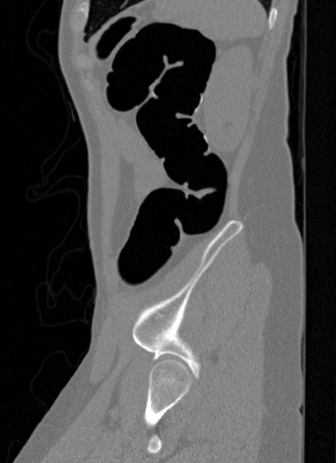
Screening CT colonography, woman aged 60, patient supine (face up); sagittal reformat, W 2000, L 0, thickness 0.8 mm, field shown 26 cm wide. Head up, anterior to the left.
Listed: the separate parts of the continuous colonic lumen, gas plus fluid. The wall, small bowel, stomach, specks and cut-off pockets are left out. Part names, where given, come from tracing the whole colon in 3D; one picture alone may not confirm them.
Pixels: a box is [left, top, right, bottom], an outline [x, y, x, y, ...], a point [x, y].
The plane lies 8 cm left of the midline. One piece of colon lumen.
1. Stretch from the sigmoid-descending junction to the splenic flexure: outline [157, 23, 195, 30, 213, 43, 214, 58, 196, 107, 190, 115, 174, 116, 190, 119, 186, 126, 194, 124, 202, 134, 207, 145, 202, 155, 221, 161, 226, 186, 216, 222, 205, 232, 188, 234, 176, 216, 178, 239, 169, 256, 148, 278, 130, 283, 120, 274, 119, 257, 145, 199, 158, 188, 181, 191, 187, 200, 217, 190, 190, 189, 187, 180, 171, 178, 165, 157, 151, 148, 137, 123, 144, 104, 159, 97, 154, 90, 165, 73, 183, 66, 182, 59, 169, 63, 163, 54, 161, 72, 132, 108, 118, 110, 108, 99, 107, 76, 116, 54]; 3.6 cm wide; gas-filled; some tagged residue lies along the wall.